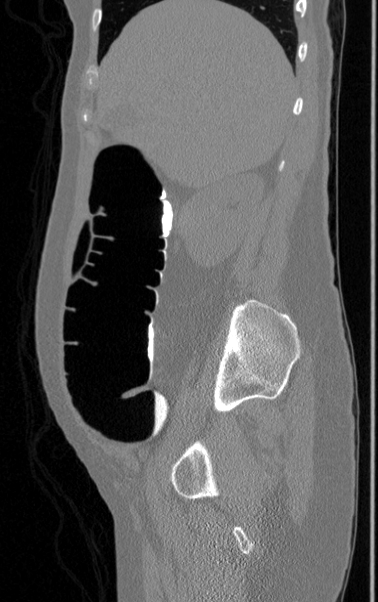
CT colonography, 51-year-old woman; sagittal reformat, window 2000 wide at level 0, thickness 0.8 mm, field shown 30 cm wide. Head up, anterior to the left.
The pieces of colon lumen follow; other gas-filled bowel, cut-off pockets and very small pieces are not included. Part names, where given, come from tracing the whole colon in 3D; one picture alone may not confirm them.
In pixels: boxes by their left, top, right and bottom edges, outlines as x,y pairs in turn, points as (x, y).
Patient supine (lying on the back): fluid settles along the posterior wall.
The plane lies 8 cm right of the midline. One piece of colon lumen.
Colon at (l=64, t=145, r=173, b=441): 5.9 cm wide, 5% of it is fluid, tagged (1840 HU), fluid at (l=158, t=189, r=173, b=257), (l=145, t=319, r=153, b=366) and (l=152, t=392, r=166, b=432).